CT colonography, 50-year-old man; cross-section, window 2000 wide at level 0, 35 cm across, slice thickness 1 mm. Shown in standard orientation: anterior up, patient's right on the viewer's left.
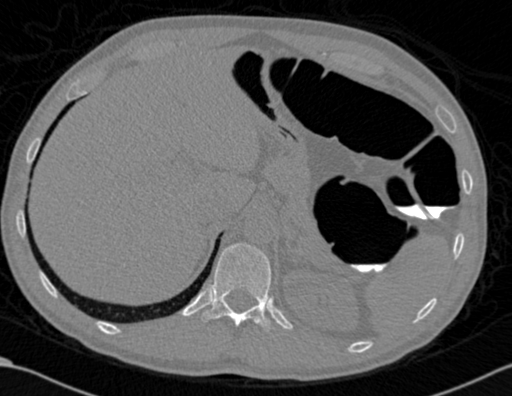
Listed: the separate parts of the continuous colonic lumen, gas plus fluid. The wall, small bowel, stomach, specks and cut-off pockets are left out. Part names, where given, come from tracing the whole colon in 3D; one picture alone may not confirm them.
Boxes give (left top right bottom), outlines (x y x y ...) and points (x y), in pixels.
Position: supine (lying on the back), as the fluid layers on the back side.
Level: about 15 cm above the top of the iliac crests. The open lumen of the colon shows in 3 places.
| Part | Side | Place | Width | Content |
| --- | --- | --- | --- | --- |
| transverse colon | on the patient's left | outline (281 59 295 59 289 78 302 60 312 61 323 68 321 80 333 72 389 95 418 112 432 130 399 158 359 152 343 144 335 134 314 132 294 115 283 99 283 92 272 82 272 65) | 4.3 cm | gas-filled, no fluid |
| descending colon near the left colic (splenic) flexure | on the patient's left | outline (338 176 342 177 338 181 342 186 355 182 371 189 389 215 405 222 407 233 410 228 416 230 380 270 361 271 347 265 332 250 335 242 328 242 319 229 314 213 317 193) | 4.4 cm | 5% of it is fluid, contrast-tagged, about 1100 HU, up to 7 mm deep, fluid at (347 262 386 271) |
| left colic (splenic) flexure running into the transverse colon | on the patient's left | outline (437 136 449 146 454 157 458 201 453 208 443 210 436 218 408 215 397 208 388 193 387 184 395 177 400 179 413 204 423 206 414 184 416 173 412 170 413 166 404 164) | 2.8 cm | about 15% fluid, contrast-tagged, about 1320 HU, up to 10 mm deep, fluid at (397 204 452 218) |
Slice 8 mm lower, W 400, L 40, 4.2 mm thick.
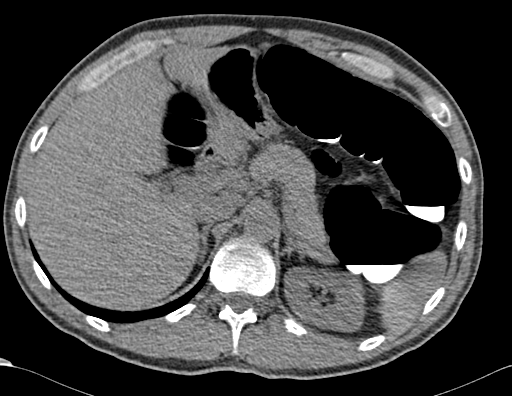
4 separate pieces of colon lumen.
| Part | Side | Place | Width | Content |
| --- | --- | --- | --- | --- |
| hepatic flexure | on the patient's right | (168 118 201 145) | 1.7 cm | gas-filled, no fluid |
| hepatic flexure | on the patient's right | (179 102 197 116) | 0.7 cm | filled with gas |
| left colic (splenic) flexure running into the transverse colon | on the patient's left | outline (278 47 302 51 384 91 410 105 432 124 449 146 458 179 455 198 442 204 440 219 426 219 409 210 401 188 383 163 384 155 370 159 365 150 351 152 341 142 343 131 335 137 313 136 279 112 259 80 267 53) | 4.7 cm | a little fluid, contrast-tagged, about 1570 HU, up to 12 mm deep, fluid at (408 204 443 220) |
| descending colon | on the patient's left | outline (353 187 366 191 377 203 379 213 386 210 429 224 438 232 435 243 406 256 383 281 370 280 361 271 349 269 332 248 326 215 334 193) | 4.3 cm | about 10% fluid, tagged bright, near 1330 HU, up to 14 mm deep, fluid at (346 262 400 281) |
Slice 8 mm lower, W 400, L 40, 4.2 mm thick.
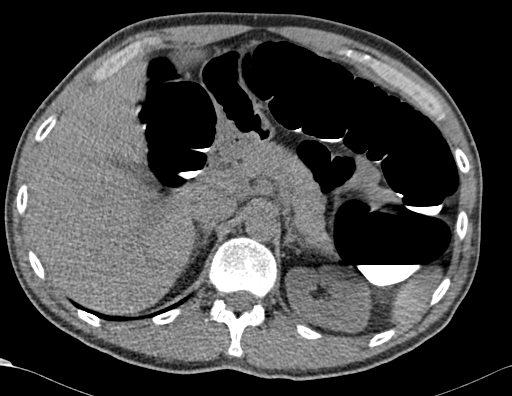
Colon lumen: 4 pieces.
| Part | Side | Place | Width | Content |
| --- | --- | --- | --- | --- |
| hepatic flexure | on the patient's right | (144 82 214 180) | 4.3 cm | gas, with bright residue at its wall |
| hepatic flexure | on the patient's right | (151 61 171 76) | 1.0 cm | gas only |
| transverse colon near the left colic (splenic) flexure | on the patient's left | outline (267 43 286 43 329 61 343 68 353 83 357 79 365 81 372 89 377 88 386 97 425 117 444 141 455 170 455 186 442 196 439 208 435 212 412 209 404 200 406 196 395 190 386 177 382 163 390 153 372 159 368 156 369 146 361 152 355 150 345 142 349 126 339 137 323 137 306 132 302 124 291 128 278 120 270 107 276 94 261 97 250 82 254 53) | 4.7 cm | under 5% fluid, tagged bright, near 1160 HU, up to 6 mm deep, fluid at (410 204 439 212) |
| descending colon | on the patient's left | (336 204 448 284) | 4.3 cm | about 15% fluid, tagged bright, near 1330 HU, up to 16 mm deep, fluid at (357 262 418 284) |